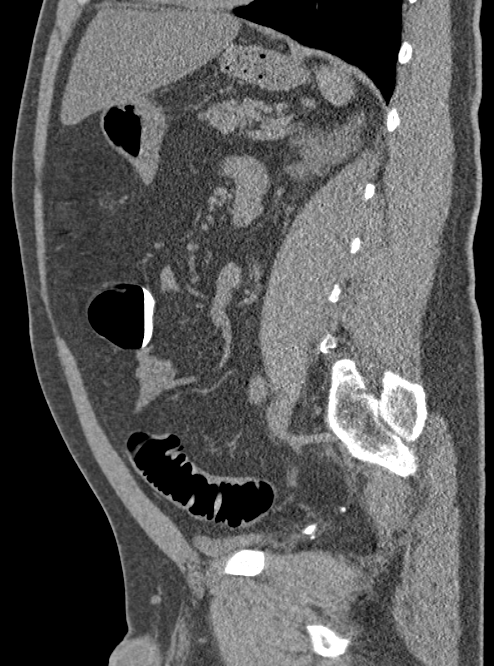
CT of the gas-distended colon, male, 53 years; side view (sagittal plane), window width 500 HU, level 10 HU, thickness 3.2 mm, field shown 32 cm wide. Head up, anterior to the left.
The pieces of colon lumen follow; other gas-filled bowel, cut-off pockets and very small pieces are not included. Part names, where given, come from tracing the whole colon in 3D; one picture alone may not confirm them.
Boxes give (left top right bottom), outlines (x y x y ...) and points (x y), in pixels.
Position: supine (lying on the back), as the fluid layers on the posterior side.
The plane lies 4 cm left of the midline. Colon lumen: 3 pieces.
Transverse colon at (89 287 153 346): 2.9 cm wide, fluid fills about 15%, tagged (750 HU), up to 8 mm deep, fluid at (141 289 153 345). Sigmoid colon at outline (171 436 178 442 165 448 161 457 174 462 182 454 183 458 177 467 182 468 188 463 190 476 200 477 208 486 214 486 210 517 207 511 201 514 191 510 197 500 197 488 192 489 184 504 178 498 174 498 172 492 165 492 154 480 149 480 150 473 146 472 152 467 151 462 138 466 138 454 147 443 165 441): 1.7 cm wide, filled with gas. Sigmoid colon at outline (248 483 252 484 260 498 263 492 262 483 269 488 270 502 265 509 247 520 240 516 236 525 231 525 226 515 223 519 217 520 228 484 230 487 237 486 242 488): 1.9 cm wide, gas-filled, no fluid.